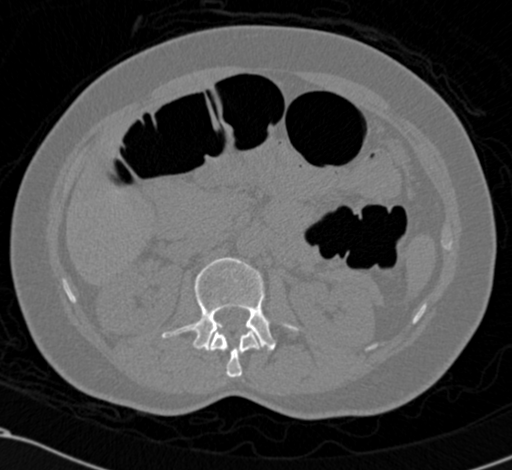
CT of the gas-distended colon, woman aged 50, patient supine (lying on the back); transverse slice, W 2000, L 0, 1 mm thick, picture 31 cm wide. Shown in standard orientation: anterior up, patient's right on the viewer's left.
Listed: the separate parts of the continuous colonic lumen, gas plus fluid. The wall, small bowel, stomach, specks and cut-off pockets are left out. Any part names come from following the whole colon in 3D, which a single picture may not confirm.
Boxes give (left top right bottom), outlines (x y x y ...) and points (x y), in pixels.
Level: about 8 cm above the top of the iliac crests. The open lumen of the colon shows in 5 places.
Loop of colon, on the patient's right, at (116 161 131 182): 0.6 cm wide, filled with gas. Loop of colon, on the patient's right, at outline (200 93 212 129 222 134 221 151 216 155 205 153 201 164 184 172 141 177 121 153 121 148 126 149 124 138 130 128 137 121 144 126 144 115 148 114 156 130 155 114 163 106): 3.5 cm wide, no fluid. Loop of colon, near the midline, at (216 74 283 149): 3.4 cm wide, gas-filled, no fluid. Loop of colon, on the patient's left, at (286 92 365 165): 4.3 cm wide, no fluid. Loop of colon, on the patient's left, at (306 205 405 267): 2.8 cm wide, gas-filled, no fluid.